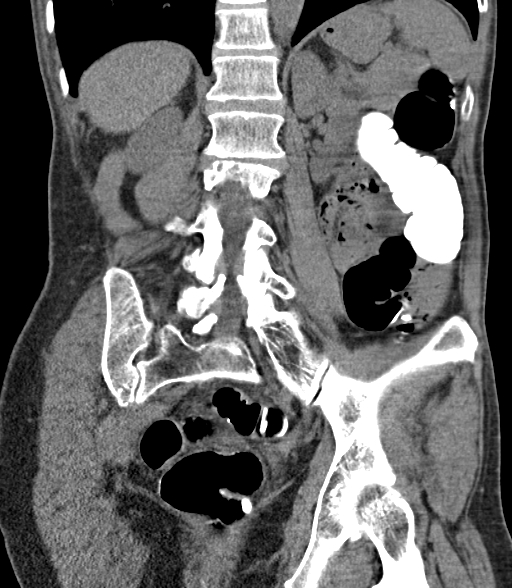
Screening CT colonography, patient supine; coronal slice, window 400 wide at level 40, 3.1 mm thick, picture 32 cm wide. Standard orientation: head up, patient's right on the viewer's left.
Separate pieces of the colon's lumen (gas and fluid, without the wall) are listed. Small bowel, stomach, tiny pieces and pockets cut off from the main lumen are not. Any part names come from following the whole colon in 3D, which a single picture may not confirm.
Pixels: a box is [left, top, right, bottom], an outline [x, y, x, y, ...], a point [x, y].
The open lumen of the colon shows in 8 places.
Sigmoid colon, on the patient's right, at [142, 421, 179, 467]: 2.0 cm wide, gas only. Rectum near the sigmoid colon at [162, 453, 260, 517]: 3.1 cm wide, gas-filled; some tagged residue lies along the wall. Sigmoid colon, near the midline, at outline [221, 389, 229, 389, 232, 393, 238, 393, 240, 404, 247, 407, 253, 405, 258, 406, 258, 411, 251, 431, 242, 431, 236, 427, 236, 424, 230, 418, 229, 414, 223, 415, 221, 413, 219, 405, 215, 401, 215, 396]: 1.4 cm wide, gas only. Sigmoid colon, near the midline, at [261, 414, 287, 435]: 1.3 cm wide, part gas, part fluid. Sigmoid-descending junction, on the patient's left, at outline [393, 238, 401, 238, 412, 252, 412, 263, 402, 265, 408, 278, 399, 289, 387, 285, 387, 296, 372, 298, 372, 304, 377, 307, 393, 301, 397, 310, 383, 327, 365, 327, 354, 321, 348, 312, 344, 290, 346, 275, 357, 266, 381, 256, 385, 243]: 2.2 cm wide, gas-filled; some tagged residue lies along the wall. Transverse colon, on the patient's left, at outline [373, 114, 389, 120, 388, 128, 396, 136, 394, 145, 403, 145, 420, 158, 428, 156, 453, 179, 461, 206, 461, 236, 452, 258, 431, 260, 417, 253, 406, 228, 420, 213, 400, 207, 390, 184, 364, 157, 360, 146, 362, 123]: 3.2 cm wide, fluid-filled, almost no gas, tagged bright, near 1090 HU. Descending colon near the left colic (splenic) flexure, on the patient's left, at [396, 94, 452, 146]: 2.7 cm wide, gas-filled, no fluid. Descending colon running into the left colic (splenic) flexure, on the patient's left, at [425, 77, 447, 98]: 0.5 cm wide, no fluid.